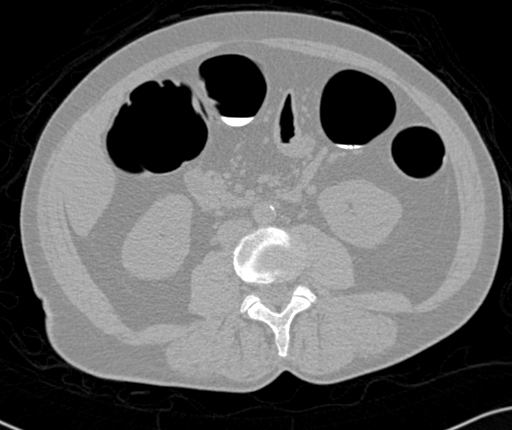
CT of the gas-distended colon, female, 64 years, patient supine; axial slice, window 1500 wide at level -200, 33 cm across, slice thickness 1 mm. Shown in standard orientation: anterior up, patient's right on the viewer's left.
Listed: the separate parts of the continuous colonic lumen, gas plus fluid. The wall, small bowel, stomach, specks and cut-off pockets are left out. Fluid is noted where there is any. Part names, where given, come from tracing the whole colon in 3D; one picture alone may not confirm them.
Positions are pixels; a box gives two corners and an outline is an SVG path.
The slice lies about 3 cm above the iliac crests. 4 separate pieces of colon lumen.
Colon, on the patient's right, at x1=107 y1=80 x2=207 y2=172: 5.0 cm wide. Colon, near the midline, at x1=200 y1=55 x2=265 y2=116: 3.4 cm wide, gas-filled; some tagged residue lies along the wall. Colon, on the patient's left, at x1=320 y1=70 x2=395 y2=148: 4.5 cm wide, under 5% fluid, contrast-tagged, about 710 HU, up to 3 mm deep, fluid at x1=338 y1=144 x2=363 y2=148. Colon, on the patient's left, at x1=392 y1=127 x2=443 y2=177: 3.1 cm wide.
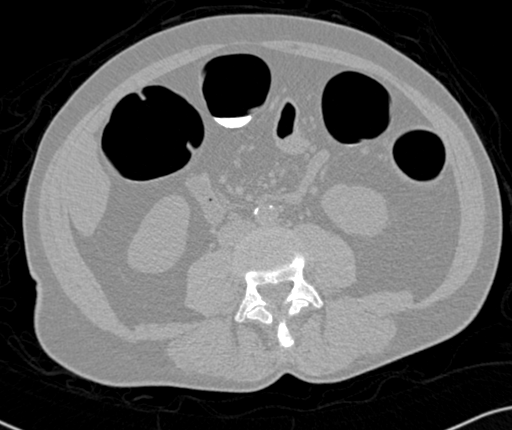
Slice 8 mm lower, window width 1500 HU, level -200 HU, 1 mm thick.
4 separate pieces of colon lumen.
Colon, on the patient's right, at x1=102 y1=86 x2=203 y2=179: 5.0 cm wide. Colon, near the midline, at x1=203 y1=54 x2=270 y2=116: 3.7 cm wide, gas-filled; some tagged residue lies along the wall. Colon, on the patient's left, at x1=322 y1=72 x2=388 y2=142: 4.1 cm wide. Colon, on the patient's left, at x1=393 y1=131 x2=444 y2=179: 3.1 cm wide.
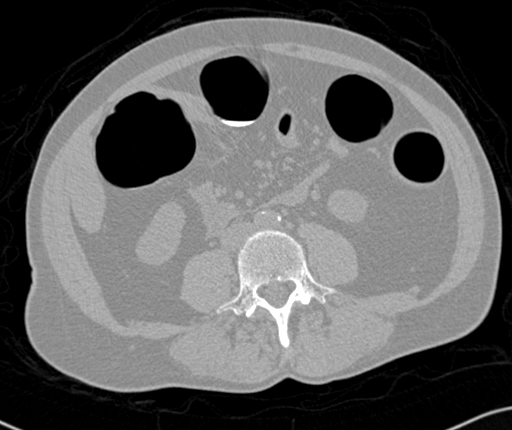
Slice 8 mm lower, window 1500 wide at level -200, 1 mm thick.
The open lumen of the colon shows in 4 places.
Colon, on the patient's right, at x1=96 y1=92 x2=194 y2=186: 5.2 cm wide. Colon, near the midline, at x1=200 y1=56 x2=267 y2=120: 3.7 cm wide, gas, with bright residue at its wall. Colon, on the patient's left, at x1=326 y1=75 x2=392 y2=141: 3.9 cm wide. Colon, on the patient's left, at x1=394 y1=133 x2=443 y2=181: 3.1 cm wide.